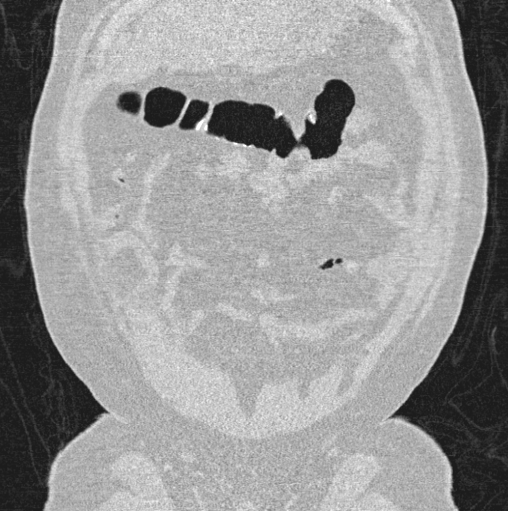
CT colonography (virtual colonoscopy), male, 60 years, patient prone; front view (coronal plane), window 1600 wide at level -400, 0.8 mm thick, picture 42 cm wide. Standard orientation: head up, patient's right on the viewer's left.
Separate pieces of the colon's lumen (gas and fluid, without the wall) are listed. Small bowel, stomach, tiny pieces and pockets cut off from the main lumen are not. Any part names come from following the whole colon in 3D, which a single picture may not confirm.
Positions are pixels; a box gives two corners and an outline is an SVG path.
4 separate pieces of colon lumen.
1. Transverse colon, on the patient's right: x1=119 y1=93 x2=139 y2=112; 1.4 cm wide; gas-filled, no fluid.
2. Transverse colon, on the patient's right: x1=144 y1=87 x2=185 y2=127; 2.9 cm wide; gas-filled, no fluid.
3. Transverse colon, across the midline: outline M193 100L209 105L205 119L207 125L215 106L224 101H242L248 106L266 105L273 110L274 120L282 117L296 144L281 156L275 147L268 150L253 143L231 140L224 134L210 132L208 127H181L185 106Z; 3.2 cm wide; a little fluid, contrast-tagged, about 220 HU, fluid at x1=194 y1=107 x2=208 y2=126.
4. Transverse colon, on the patient's left: outline M331 80L345 83L351 90L354 101L344 118L336 151L328 156L312 158L309 148L299 143L306 132V120L312 125L316 123L318 118L315 100L325 89L326 83Z; 2.8 cm wide; gas-filled, no fluid.